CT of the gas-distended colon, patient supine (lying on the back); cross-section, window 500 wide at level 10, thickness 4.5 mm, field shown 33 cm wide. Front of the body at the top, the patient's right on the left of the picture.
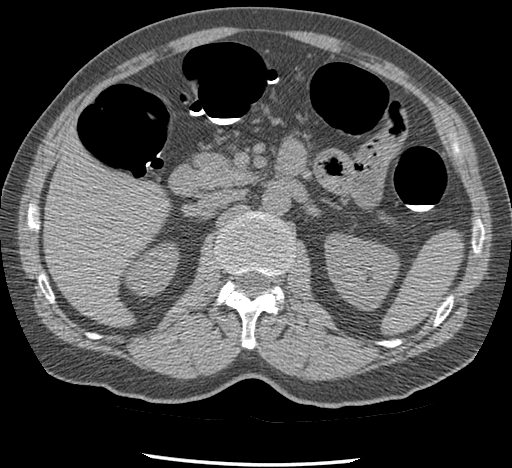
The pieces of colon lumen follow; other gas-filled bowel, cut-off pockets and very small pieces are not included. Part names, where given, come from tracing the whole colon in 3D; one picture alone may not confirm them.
In pixels: boxes by their left, top, right and bottom edges, outlines as x,y pairs in turn, points as (x, y).
Height: about 10 cm above the top of the iliac crests. The open lumen of the colon shows in 4 places.
1. Ascending colon near the hepatic flexure, on the patient's right: outline (118,86,132,87,156,98,166,112,164,116,146,106,142,108,150,122,163,128,164,140,158,151,142,159,145,171,139,176,130,166,113,164,97,156,80,135,83,112,95,107,102,113,105,105,98,98); 3.8 cm wide; gas only.
2. Transverse colon near the hepatic flexure, near the midline: (l=185, t=44, r=261, b=123); 3.7 cm wide; a little fluid, tagged bright, near 1850 HU, up to 5 mm deep, fluid at (l=211, t=116, r=236, b=123).
3. Transverse colon, on the patient's left: (l=311, t=64, r=387, b=132); 3.8 cm wide; no fluid.
4. Descending colon, on the patient's left: (l=395, t=149, r=443, b=209); 3.0 cm wide; fluid fills about 5%, tagged (1620 HU), up to 4 mm deep, fluid at (l=411, t=204, r=434, b=209).